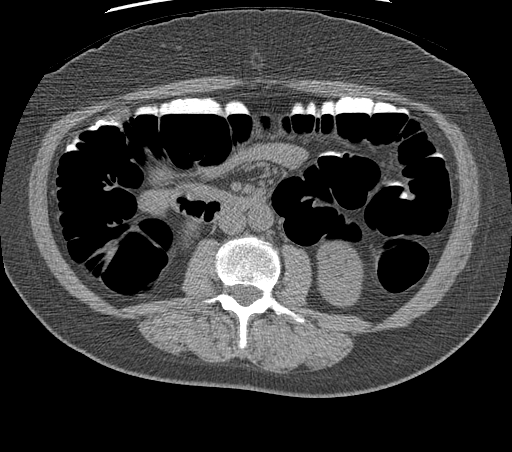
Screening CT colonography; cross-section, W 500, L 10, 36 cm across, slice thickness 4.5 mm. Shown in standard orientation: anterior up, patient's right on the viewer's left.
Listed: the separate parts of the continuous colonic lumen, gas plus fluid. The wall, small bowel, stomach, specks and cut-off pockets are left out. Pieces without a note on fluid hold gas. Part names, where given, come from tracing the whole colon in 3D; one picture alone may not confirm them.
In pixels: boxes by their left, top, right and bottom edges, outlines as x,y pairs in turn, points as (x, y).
The fluid lies against the front wall of the bowel, so the patient is prone (face down).
The slice lies about 5 cm above the iliac crests. The open lumen of the colon shows in 10 places.
| Part | Side | Place | Width | Content |
| --- | --- | --- | --- | --- |
| transverse colon running into the right colic (hepatic) flexure | on the patient's right | outline (99,119,117,123,127,160,141,180,124,185,117,174,113,179,105,172,100,189,130,194,135,208,121,221,106,220,109,230,123,227,78,260,68,244,83,236,65,237,64,229,74,223,61,222,67,211,60,207,64,186,57,180,59,168,68,168,62,157,83,152,78,144,88,141,80,136) | 3.1 cm | a little fluid, contrast-tagged, about 260 HU, up to 9 mm deep, fluid at (l=86, t=119, r=118, b=131) |
| ascending colon near the right colic (hepatic) flexure | on the patient's right | outline (130,234,140,236,159,252,163,252,166,262,151,280,140,283,135,290,117,290,109,286,105,280,112,261) | 3.0 cm | gas |
| transverse colon | on the patient's right | outline (187,98,210,98,226,109,231,102,241,103,248,111,247,135,238,138,229,115,218,115,219,124,223,128,225,122,227,126,230,145,225,155,202,163,208,153,204,151,194,159,189,150,185,152,189,164,180,166,160,140,163,117,156,116,158,146,153,149,144,140,140,141,135,156,125,126,137,136,131,119,143,138,136,111) | 3.7 cm | about 25% fluid, tagged bright, near 310 HU, up to 14 mm deep, fluid at (l=135, t=98, r=248, b=117) |
| ascending colon near the right colic (hepatic) flexure | on the patient's right | outline (148,221,160,222,166,227,170,237,166,246,164,246,157,239,149,234,141,226,142,223) | 1.1 cm | gas |
| sigmoid colon | on the patient's left | outline (344,155,346,160,363,158,377,167,378,176,366,188,363,203,354,208,341,205,330,185,326,186,329,198,304,193,298,201,301,204,311,201,312,209,335,211,336,219,342,217,343,229,348,231,355,226,358,236,350,238,348,233,332,236,328,230,312,243,296,242,285,230,286,217,273,205,275,191,292,178,305,183,305,175,311,168,321,171,320,158,336,157,341,161) | 2.7 cm | gas, with bright residue at its wall |
| transverse colon | on the patient's left | outline (346,96,365,97,405,109,406,118,386,142,374,141,367,136,353,138,342,134,338,130,336,114,331,116,327,130,322,129,321,113,313,116,309,130,304,120,300,130,294,128,290,114,294,106,305,108,312,104,321,109,325,102,335,103) | 2.9 cm | 45% of it is fluid, tagged (340 HU), up to 16 mm deep, fluid at (l=290, t=96, r=407, b=117) |
| transverse colon | on the patient's left | outline (434,158,442,160,449,193,449,205,443,208,446,217,439,229,427,233,401,231,387,234,373,218,369,225,365,213,376,195,389,188,390,183,397,182,400,189,395,198,413,202,418,195,411,190,410,183,422,176,406,175,403,171,413,164) | 2.5 cm | under 5% fluid, tagged (250 HU), up to 4 mm deep, fluid at (l=389, t=182, r=400, b=187) |
| descending colon | on the patient's left | (l=378, t=243, r=427, b=291) | 2.5 cm | gas |
| transverse colon | on the patient's left | outline (419,134,424,134,425,136,423,140,427,142,432,147,433,150,410,161,402,162,400,159,400,146,406,141,410,140) | 1.4 cm | gas |
| transverse colon | on the patient's left | (l=404, t=122, r=417, b=136) | 0.6 cm | gas |
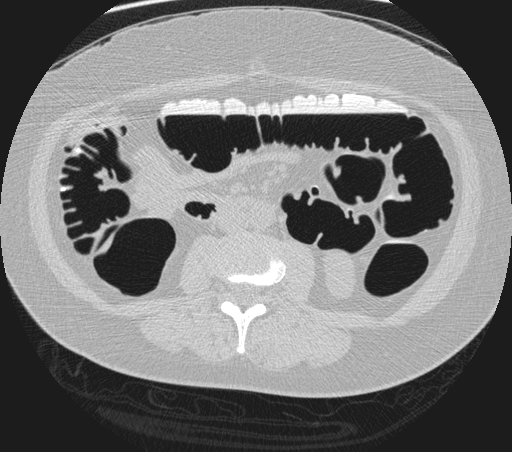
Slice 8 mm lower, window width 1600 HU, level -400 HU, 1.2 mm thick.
The open lumen of the colon shows in 7 places.
| Part | Side | Place | Width | Content |
| --- | --- | --- | --- | --- |
| transverse colon running into the right colic (hepatic) flexure | on the patient's right | outline (105,129,114,136,116,157,129,177,120,181,112,167,111,177,103,165,92,175,101,180,96,187,100,192,124,193,128,209,72,238,68,229,83,221,66,223,65,215,77,208,64,208,72,200,61,193,74,186,61,180,69,176,64,168,81,168,65,162,81,154,93,161,82,147,97,155,99,150,84,139,96,133,107,140) | 2.4 cm | gas, with bright residue at its wall |
| right colic (hepatic) flexure | on the patient's right | (l=74, t=238, r=92, b=253) | 1.0 cm | gas |
| ascending colon near the right colic (hepatic) flexure | on the patient's right | (l=94, t=219, r=175, b=295) | 4.0 cm | gas |
| transverse colon | across the midline | outline (331,93,389,100,422,121,424,129,415,137,434,138,451,177,445,219,411,235,386,231,383,203,412,200,409,192,399,191,405,175,396,176,393,169,401,141,387,152,371,150,367,136,360,150,340,146,337,135,330,149,313,141,310,146,265,142,255,115,259,145,240,152,234,146,225,167,207,171,192,164,196,152,186,159,170,147,158,127,158,120,166,124,158,116,169,102,235,98,255,106) | 4.0 cm | fluid fills about 25%, tagged (320 HU), up to 18 mm deep, fluid at (l=158, t=93, r=415, b=118) |
| sigmoid colon | on the patient's left | outline (304,191,309,196,306,200,308,206,316,199,332,203,346,219,350,217,350,211,355,225,360,223,360,216,367,216,374,229,371,238,359,249,350,252,339,247,321,248,318,245,323,236,321,231,311,243,293,237,288,230,288,214,282,202,288,195,298,201) | 2.4 cm | gas |
| sigmoid colon | on the patient's left | (l=326, t=155, r=384, b=203) | 2.6 cm | gas |
| descending colon | on the patient's left | (l=365, t=244, r=427, b=295) | 3.2 cm | gas |
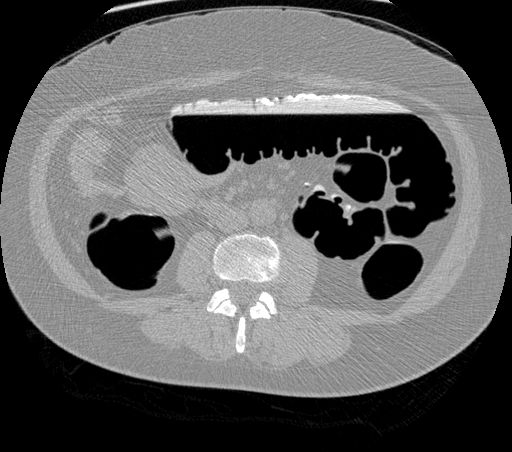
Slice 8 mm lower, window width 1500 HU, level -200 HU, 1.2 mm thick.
Colon lumen: 6 pieces.
| Part | Side | Place | Width | Content |
| --- | --- | --- | --- | --- |
| ascending colon near the right colic (hepatic) flexure | on the patient's right | (l=87, t=215, r=174, b=289) | 4.5 cm | gas |
| ascending colon | on the patient's right | (l=91, t=214, r=104, b=228) | 0.6 cm | gas |
| transverse colon | across the midline | outline (300,93,364,94,411,110,434,134,451,168,454,189,448,196,454,201,446,214,414,236,392,232,387,211,416,208,412,200,396,196,411,180,395,184,390,177,389,159,402,146,383,154,371,148,369,134,365,146,346,149,337,136,331,156,316,153,312,145,304,156,295,149,285,158,273,146,270,156,260,149,259,158,247,163,243,151,237,160,228,147,228,163,215,173,199,170,173,135,171,114,178,105) | 4.0 cm | about 20% fluid, tagged (320 HU), up to 17 mm deep, fluid at (l=171, t=93, r=412, b=116) |
| sigmoid colon | on the patient's left | outline (315,192,323,192,316,196,332,203,335,198,341,199,337,205,348,226,353,224,354,213,367,208,379,210,383,234,374,235,372,245,354,258,325,255,315,245,319,230,307,237,295,228,293,220,298,208,302,209) | 2.5 cm | gas, with bright residue at its wall |
| sigmoid colon | on the patient's left | (l=334, t=153, r=386, b=201) | 2.7 cm | gas |
| descending colon | on the patient's left | (l=362, t=245, r=422, b=298) | 3.3 cm | gas |